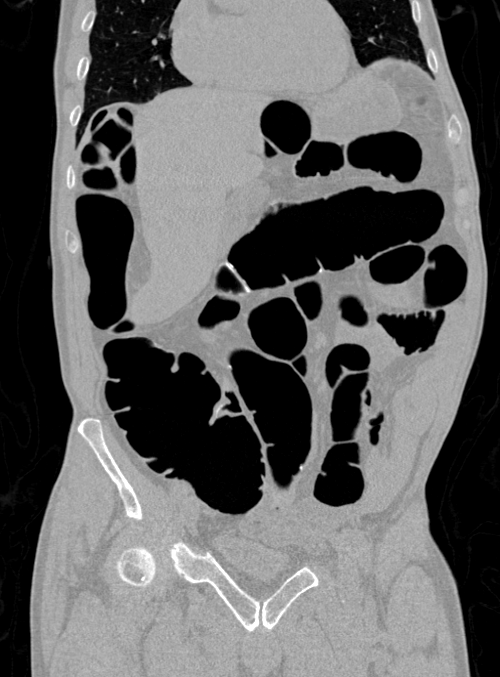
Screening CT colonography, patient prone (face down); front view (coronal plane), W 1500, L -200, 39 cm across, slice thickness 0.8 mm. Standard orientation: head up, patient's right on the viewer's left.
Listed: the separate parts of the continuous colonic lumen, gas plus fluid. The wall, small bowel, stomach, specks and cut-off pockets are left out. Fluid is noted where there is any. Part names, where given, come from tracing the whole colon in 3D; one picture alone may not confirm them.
Boxes give (left top right bottom), outlines (x y x y ...) and points (x y), in pixels.
13 separate pieces of colon lumen.
1. Loop of colon, on the patient's right: (76 195 132 328); 4.2 cm wide.
2. Loop of colon, on the patient's right: (82 144 97 163); 1.1 cm wide.
3. Loop of colon, on the patient's right: (83 168 115 188); 1.4 cm wide.
4. Loop of colon, on the patient's right: (91 111 106 129); 0.5 cm wide.
5. Loop of colon, on the patient's right: outline (109 120 112 120 118 127 130 133 130 139 117 153 114 159 110 155 112 152 106 144 99 140 95 142 96 141 93 139 93 135); 1.7 cm wide.
6. Loop of colon, on the patient's right: outline (129 338 143 338 151 347 171 353 171 373 179 370 181 353 200 359 204 368 199 373 208 372 220 393 207 421 209 426 225 416 243 416 250 425 259 442 259 461 264 470 264 474 259 474 262 482 257 488 261 496 250 508 231 513 210 506 197 495 190 481 166 476 173 467 161 472 154 470 148 464 158 458 142 456 130 444 128 431 119 425 115 415 131 407 112 410 109 406 106 383 118 383 121 379 108 375 103 353 108 342); 6.1 cm wide.
7. Loop of colon, on the patient's right: (115 322 132 331); 0.7 cm wide.
8. Loop of colon, on the patient's right: (118 109 131 124); 0.7 cm wide.
9. Loop of colon, on the patient's right: (121 147 135 182); 1.1 cm wide.
10. Loop of colon, near the midline: outline (223 268 226 268 239 284 240 286 236 290 231 288 226 289 218 286 218 276); 1.2 cm wide; gas, with bright residue at its wall.
11. Loop of colon, on the patient's left: outline (365 186 393 195 419 189 436 194 443 207 436 230 421 241 408 239 367 259 354 253 353 262 339 269 325 268 316 256 319 267 314 273 290 280 282 272 284 283 275 286 252 289 228 260 232 247 269 214 294 205 325 201); 5.1 cm wide; gas, with bright residue at its wall.
12. Loop of colon, near the midline: outline (241 350 288 365 309 396 309 449 284 485 275 479 268 460 267 450 275 443 264 440 254 419 257 411 246 405 232 371 230 358); 4.3 cm wide.
13. Loop of colon, on the patient's left: (248 298 306 358); 4.1 cm wide.